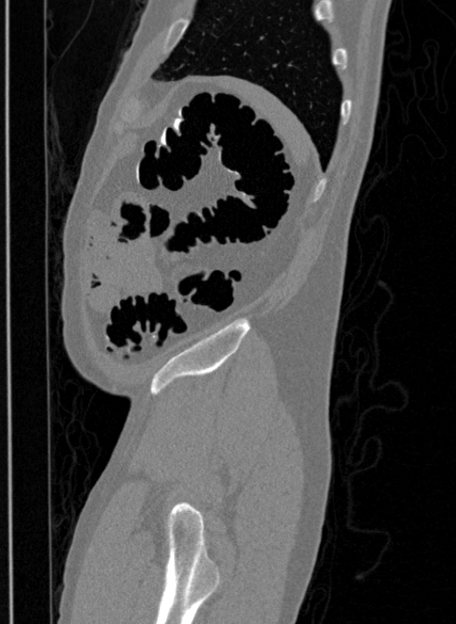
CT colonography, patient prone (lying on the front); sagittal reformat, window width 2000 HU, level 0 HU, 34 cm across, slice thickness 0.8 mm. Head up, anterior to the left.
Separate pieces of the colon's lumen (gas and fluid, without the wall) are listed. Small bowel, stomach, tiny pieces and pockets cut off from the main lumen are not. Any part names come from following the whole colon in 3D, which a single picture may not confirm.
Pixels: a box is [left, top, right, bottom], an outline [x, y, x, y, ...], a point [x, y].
The plane lies 13 cm left of the midline. The open lumen of the colon shows in 3 places.
| Part | Place | Width | Content |
| --- | --- | --- | --- |
| sigmoid colon | outline [151, 293, 157, 295, 165, 293, 168, 301, 174, 301, 175, 315, 185, 324, 185, 330, 175, 332, 174, 327, 170, 326, 161, 344, 157, 345, 162, 324, 157, 321, 151, 331, 150, 321, 147, 318, 143, 331, 141, 322, 137, 319, 131, 326, 131, 329, 140, 336, 137, 344, 126, 337, 125, 344, 116, 345, 107, 332, 108, 325, 113, 323, 112, 309, 115, 306, 120, 309, 122, 307, 120, 302, 129, 297, 131, 304, 135, 306, 138, 295, 147, 304] | 1.9 cm | no fluid |
| stretch from the descending colon to the transverse colon | outline [203, 93, 213, 103, 217, 94, 231, 95, 239, 109, 253, 111, 252, 126, 260, 119, 270, 126, 282, 146, 273, 155, 283, 155, 288, 168, 281, 171, 290, 173, 293, 184, 282, 191, 288, 195, 285, 211, 275, 226, 261, 225, 260, 239, 225, 236, 221, 243, 214, 235, 206, 242, 196, 236, 186, 252, 169, 250, 177, 225, 187, 224, 190, 213, 204, 223, 204, 208, 214, 217, 219, 199, 231, 196, 257, 208, 255, 195, 236, 187, 241, 174, 219, 161, 222, 135, 212, 122, 205, 133, 210, 145, 199, 141, 206, 152, 198, 155, 197, 173, 182, 174, 179, 188, 166, 187, 159, 174, 154, 188, 140, 181, 146, 144, 155, 143, 156, 159, 161, 147, 170, 153, 168, 128, 180, 137, 173, 125, 179, 109] | 3.6 cm | under 5% fluid, contrast-tagged, about 750 HU, up to 9 mm deep, fluid at [173, 109, 184, 130] and [218, 148, 222, 162] |
| descending colon | outline [214, 271, 221, 272, 225, 280, 229, 279, 231, 282, 232, 301, 226, 307, 216, 310, 208, 304, 195, 303, 191, 299, 197, 291, 196, 287, 193, 287, 185, 294, 179, 290, 180, 282, 186, 277, 201, 274, 200, 280, 205, 282] | 2.2 cm | gas only |